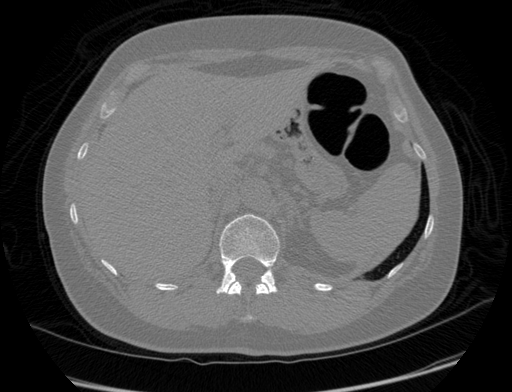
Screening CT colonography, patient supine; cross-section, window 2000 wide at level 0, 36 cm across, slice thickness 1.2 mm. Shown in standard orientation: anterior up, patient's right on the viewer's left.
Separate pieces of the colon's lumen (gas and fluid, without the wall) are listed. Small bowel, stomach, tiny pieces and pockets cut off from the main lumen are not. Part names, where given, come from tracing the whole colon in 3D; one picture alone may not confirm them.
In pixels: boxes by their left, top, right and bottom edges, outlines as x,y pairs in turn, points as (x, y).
Height: about 13 cm above the iliac crests. Colon lumen: 2 pieces.
| Part | Side | Place | Width | Content |
| --- | --- | --- | --- | --- |
| splenic flexure | on the patient's left | (l=308, t=73, r=365, b=154) | 2.5 cm | gas only |
| splenic flexure | on the patient's left | (l=345, t=114, r=388, b=169) | 2.6 cm | gas-filled, no fluid |